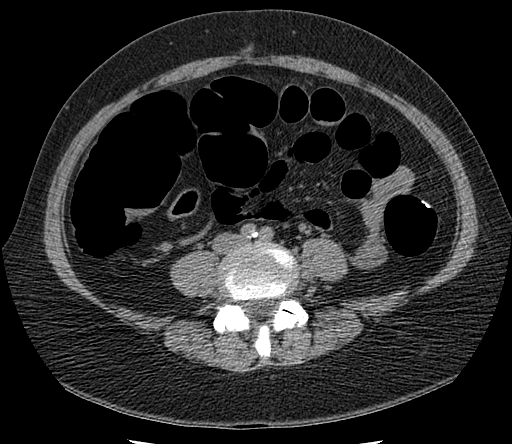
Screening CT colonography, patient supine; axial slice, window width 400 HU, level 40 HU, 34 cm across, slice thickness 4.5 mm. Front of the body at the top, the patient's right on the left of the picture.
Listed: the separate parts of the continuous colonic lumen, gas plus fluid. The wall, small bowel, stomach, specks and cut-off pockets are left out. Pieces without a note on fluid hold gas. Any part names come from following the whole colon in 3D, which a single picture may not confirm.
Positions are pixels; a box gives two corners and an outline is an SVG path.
The slice lies about 1 cm above the top of the iliac crests. The open lumen of the colon shows in 4 places.
| Part | Side | Place | Width | Content |
| --- | --- | --- | --- | --- |
| ascending colon near the cecum | on the patient's right | outline M165 93L183 103L193 140L181 151L168 142L165 144L179 167L157 204L122 206V228H134L136 236L105 253H93L80 242V230L72 218L80 174L91 162V152L99 144L101 134L116 117L125 114L140 124L143 121L133 110L134 104L149 95Z | 5.1 cm | gas |
| sigmoid colon | near the midline | x1=191 y1=78 x2=275 y2=130 | 2.6 cm | gas |
| sigmoid colon | near the midline | x1=200 y1=136 x2=265 y2=186 | 3.3 cm | gas |
| descending colon near the sigmoid colon | on the patient's left | x1=386 y1=196 x2=434 y2=254 | 3.1 cm | gas, with bright residue at its wall |